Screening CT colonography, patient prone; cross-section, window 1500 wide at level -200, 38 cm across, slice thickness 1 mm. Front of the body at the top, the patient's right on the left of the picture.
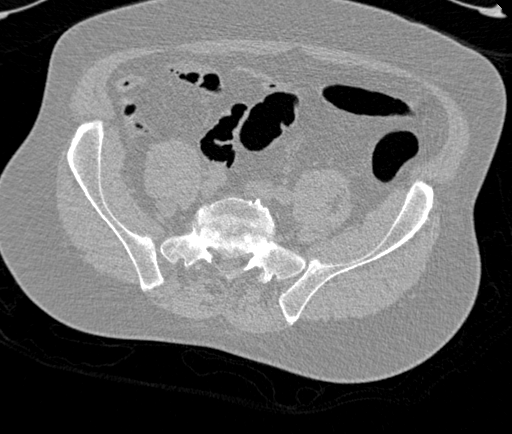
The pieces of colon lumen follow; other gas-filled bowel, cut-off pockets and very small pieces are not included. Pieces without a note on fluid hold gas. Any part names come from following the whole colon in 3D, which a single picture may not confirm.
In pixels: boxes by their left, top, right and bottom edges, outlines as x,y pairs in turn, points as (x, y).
The slice lies about 4 cm below the top of the iliac crests. 3 separate pieces of colon lumen.
1. Sigmoid colon, near the midline: outline (275,93,295,97,292,102,293,119,287,125,281,120,279,122,280,133,265,146,259,149,249,149,241,141,242,127,246,120,249,120,251,110,257,104,262,103,266,97); 2.3 cm wide.
2. Sigmoid colon, on the patient's left: outline (337,85,359,88,372,93,376,92,394,100,400,100,405,104,408,111,382,115,355,113,340,108,327,99,323,92,325,89); 1.8 cm wide.
3. Sigmoid-descending junction, on the patient's left: (l=373, t=132, r=417, b=180); 2.4 cm wide.